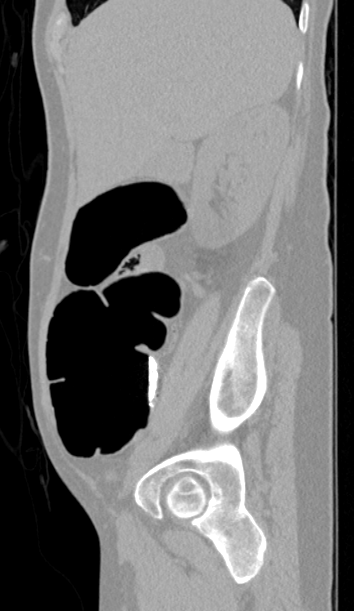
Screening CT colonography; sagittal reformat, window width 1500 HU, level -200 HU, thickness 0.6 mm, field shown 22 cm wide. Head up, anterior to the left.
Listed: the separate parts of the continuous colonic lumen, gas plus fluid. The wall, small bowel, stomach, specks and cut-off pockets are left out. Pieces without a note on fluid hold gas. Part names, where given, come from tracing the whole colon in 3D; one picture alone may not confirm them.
In pixels: boxes by their left, top, right and bottom edges, outlines as x,y pairs in turn, points as (x, y).
Patient supine (lying on the back): fluid settles along the posterior wall.
The plane lies 6 cm right of the midline. The open lumen of the colon shows in 2 places.
Cecum near the ascending colon at (l=46, t=272, r=179, b=457): 5.6 cm wide, under 5% fluid, tagged bright, near 1110 HU, up to 7 mm deep, fluid at (l=146, t=356, r=157, b=414). Transverse colon running into the hepatic flexure at outline (145,182,171,188,185,211,185,221,173,231,133,246,98,283,73,283,66,274,66,260,79,209,111,189): 3.9 cm wide.